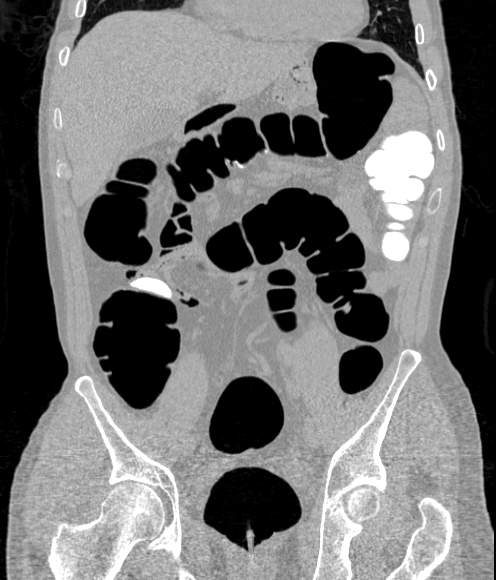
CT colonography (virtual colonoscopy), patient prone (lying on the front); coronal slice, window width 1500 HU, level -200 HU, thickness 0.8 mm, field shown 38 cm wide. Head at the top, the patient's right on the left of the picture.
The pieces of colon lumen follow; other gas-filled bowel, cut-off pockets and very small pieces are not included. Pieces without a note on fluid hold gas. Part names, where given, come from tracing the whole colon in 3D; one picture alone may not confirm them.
In pixels: boxes by their left, top, right and bottom edges, outlines as x,y pairs in turn, points as (x, y).
The open lumen of the colon shows in 18 places.
Transverse colon near the right colic (hepatic) flexure, on the patient's right, at (l=84, t=181, r=151, b=264): 4.0 cm wide. Ascending colon, on the patient's right, at (l=93, t=290, r=179, b=408): 5.0 cm wide. Right colic (hepatic) flexure, on the patient's right, at (l=117, t=159, r=155, b=183): 1.8 cm wide. Ascending colon, on the patient's right, at outline (143,277,158,279,168,287,171,292,171,295,165,296,130,285,136,279): 1.0 cm wide, fluid-filled, almost no gas, tagged (1360 HU). Transverse colon, on the patient's right, at outline (233,118,249,119,263,141,263,147,244,162,224,157,228,171,225,177,218,176,207,167,205,170,212,179,212,185,199,191,189,183,194,198,189,201,180,198,168,166,181,170,176,162,178,154,193,139,202,142,205,137,211,136,219,148,218,137,222,127): 2.9 cm wide, gas-filled; some tagged residue lies along the wall. Rectum, near the midline, at (l=204, t=468, r=300, b=550): 4.0 cm wide. Sigmoid colon, near the midline, at outline (235,222,250,253,252,262,240,269,230,271,215,264,210,259,206,247,212,236): 2.8 cm wide. Sigmoid colon near the rectum, near the midline, at (l=210, t=377, r=283, b=453): 5.0 cm wide. Sigmoid colon, on the patient's left, at outline (288,188,324,196,344,215,348,226,334,241,352,233,362,245,363,263,346,270,361,272,364,277,363,287,354,288,353,293,373,294,380,299,388,316,386,331,380,338,361,339,337,327,336,312,347,314,352,305,349,300,334,307,343,294,331,302,325,302,318,294,316,278,329,272,310,270,307,261,321,251,302,254,299,248,306,240,304,236,290,249,280,240,282,252,276,260,264,264,258,261,247,239,243,216): 3.9 cm wide. Transverse colon, on the patient's left, at (l=260, t=113, r=325, b=156): 2.0 cm wide. Sigmoid colon, near the midline, at (l=267, t=289, r=295, b=310): 1.6 cm wide. Sigmoid colon, near the midline, at (l=268, t=270, r=294, b=285): 1.2 cm wide. Sigmoid colon, near the midline, at (l=274, t=312, r=295, b=330): 1.3 cm wide. Splenic flexure running into the transverse colon, on the patient's left, at (l=313, t=42, r=393, b=159): 4.7 cm wide. Junction of the sigmoid and descending colon, on the patient's left, at (l=339, t=346, r=382, b=393): 2.9 cm wide. Descending colon, on the patient's left, at (l=365, t=132, r=433, b=221): 4.0 cm wide, filled with fluid, tagged bright, near 830 HU. Descending colon, on the patient's left, at (l=381, t=231, r=409, b=260): 2.1 cm wide, fluid-filled, almost no gas, tagged (1270 HU). Descending colon, on the patient's left, at (l=387, t=223, r=404, b=229): 0.6 cm wide, fluid-filled, almost no gas, contrast-tagged, about 790 HU.